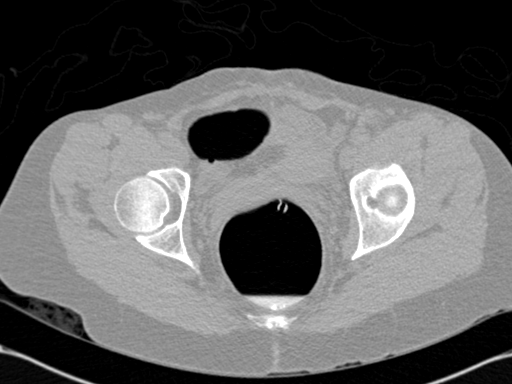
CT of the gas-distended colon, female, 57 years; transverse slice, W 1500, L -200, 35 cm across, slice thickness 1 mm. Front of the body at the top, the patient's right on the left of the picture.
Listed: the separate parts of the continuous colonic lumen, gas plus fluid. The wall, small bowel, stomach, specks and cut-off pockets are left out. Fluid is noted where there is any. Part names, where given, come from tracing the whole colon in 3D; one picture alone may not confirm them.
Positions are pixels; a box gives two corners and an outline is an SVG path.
Patient supine: fluid settles along the posterior wall.
Height: about 13 cm below the iliac crests. 2 separate pieces of colon lumen.
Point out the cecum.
On the patient's right, x1=189 y1=110 x2=268 y2=161, 3.2 cm wide.
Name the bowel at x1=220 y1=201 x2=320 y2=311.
Rectum, 6.3 cm wide, about 10% fluid, tagged (310 HU), up to 12 mm deep, fluid at x1=242 y1=294 x2=306 y2=311.
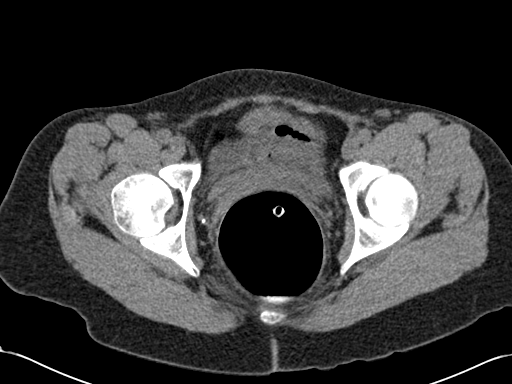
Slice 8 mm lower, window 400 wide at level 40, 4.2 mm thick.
Colon lumen: one piece.
1. Rectum, across the midline: x1=220 y1=195 x2=321 y2=302; 6.3 cm wide; about 5% fluid, near 120 HU, up to 7 mm deep, fluid at x1=257 y1=293 x2=296 y2=302.
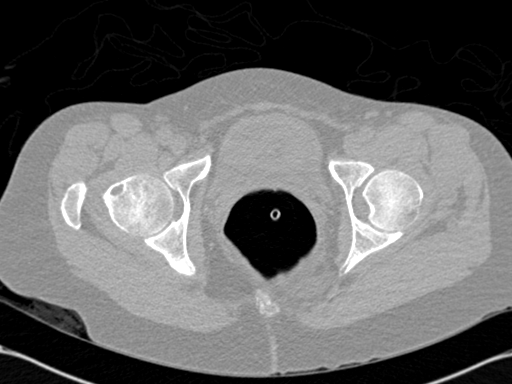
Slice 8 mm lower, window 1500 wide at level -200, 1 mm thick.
The open lumen of the colon shows in one place.
1. Rectum, near the midline: x1=224 y1=191 x2=315 y2=276; 5.2 cm wide.